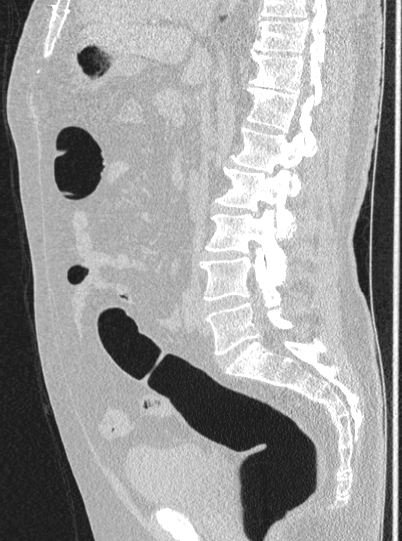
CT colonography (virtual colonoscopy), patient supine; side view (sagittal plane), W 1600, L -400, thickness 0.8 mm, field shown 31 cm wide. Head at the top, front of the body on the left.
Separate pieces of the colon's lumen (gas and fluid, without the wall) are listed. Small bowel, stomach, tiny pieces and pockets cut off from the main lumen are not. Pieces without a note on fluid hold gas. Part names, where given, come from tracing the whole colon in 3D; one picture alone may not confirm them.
In pixels: boxes by their left, top, right and bottom edges, outlines as x,y pairs in turn, points as (x, y).
The plane lies in the midline. 3 separate pieces of colon lumen.
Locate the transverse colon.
(l=55, t=127, r=103, b=199), 3.4 cm wide.
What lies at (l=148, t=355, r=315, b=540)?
Rectum near the sigmoid colon, 5.0 cm wide.
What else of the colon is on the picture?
Sigmoid colon, outline (111,308,122,309,134,322,137,332,150,339,159,349,152,367,140,378,123,369,102,342,99,318,105,310), 3.1 cm wide.